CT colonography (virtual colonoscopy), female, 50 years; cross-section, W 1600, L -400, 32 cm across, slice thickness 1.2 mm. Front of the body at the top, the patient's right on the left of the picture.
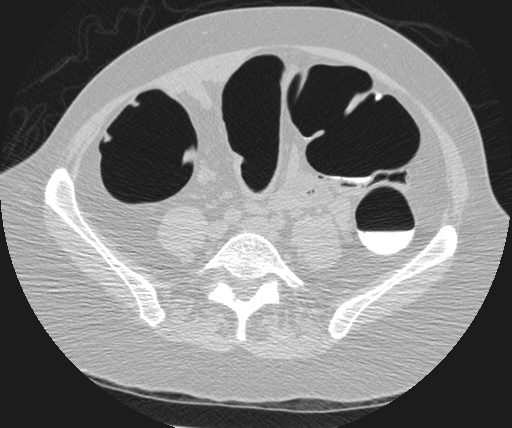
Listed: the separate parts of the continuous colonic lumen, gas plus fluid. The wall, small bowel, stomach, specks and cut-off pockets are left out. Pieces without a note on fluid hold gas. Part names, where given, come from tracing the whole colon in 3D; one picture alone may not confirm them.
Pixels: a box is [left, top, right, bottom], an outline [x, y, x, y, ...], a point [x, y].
Patient supine (lying on the back): fluid settles along the back wall.
Level: about 2 cm below the top of the iliac crests. 4 separate pieces of colon lumen.
| Part | Side | Place | Width | Content |
| --- | --- | --- | --- | --- |
| ascending colon | on the patient's right | [99, 90, 196, 202] | 4.9 cm | gas |
| sigmoid colon | near the midline | [222, 56, 283, 190] | 3.6 cm | gas |
| transverse colon | on the patient's left | [288, 65, 419, 182] | 4.2 cm | a little fluid, tagged (590 HU), up to 5 mm deep, fluid at [345, 175, 369, 182] |
| junction of the sigmoid and descending colon | on the patient's left | [356, 187, 413, 254] | 3.5 cm | about 35% fluid, contrast-tagged, about 710 HU, up to 17 mm deep, fluid at [358, 228, 413, 254] |
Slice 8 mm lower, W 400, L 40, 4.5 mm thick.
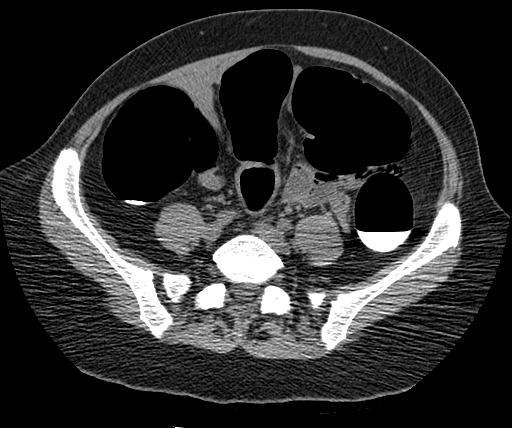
6 separate pieces of colon lumen.
| Part | Side | Place | Width | Content |
| --- | --- | --- | --- | --- |
| ascending colon | on the patient's right | [104, 87, 193, 200] | 5.0 cm | gas, with bright residue at its wall |
| ascending colon near the cecum | on the patient's right | [194, 114, 214, 167] | 1.2 cm | gas |
| sigmoid colon | near the midline | [221, 51, 290, 160] | 3.7 cm | gas |
| sigmoid colon near the rectum | near the midline | [241, 169, 273, 204] | 1.9 cm | gas |
| transverse colon | on the patient's left | [293, 68, 409, 172] | 4.8 cm | gas |
| junction of the sigmoid and descending colon | on the patient's left | [356, 176, 411, 250] | 3.4 cm | about 25% fluid, tagged (700 HU), up to 14 mm deep, fluid at [359, 228, 408, 250] |
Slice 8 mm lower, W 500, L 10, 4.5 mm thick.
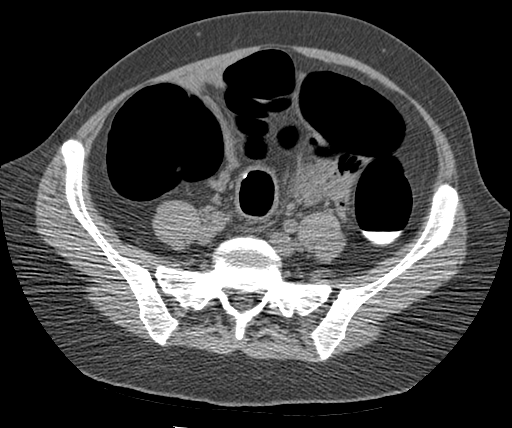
The open lumen of the colon shows in 7 places.
| Part | Side | Place | Width | Content |
| --- | --- | --- | --- | --- |
| ascending colon | on the patient's right | [108, 84, 221, 199] | 4.9 cm | gas |
| sigmoid colon | near the midline | [224, 50, 293, 97] | 2.8 cm | gas |
| sigmoid colon | near the midline | outline [228, 92, 234, 93, 256, 103, 263, 114, 248, 115, 235, 111, 228, 104] | 1.0 cm | gas |
| sigmoid colon near the rectum | near the midline | [240, 172, 272, 214] | 2.0 cm | gas |
| sigmoid colon | near the midline | [241, 119, 263, 133] | 0.8 cm | gas |
| transverse colon | on the patient's left | [302, 73, 402, 153] | 4.0 cm | gas |
| junction of the sigmoid and descending colon | on the patient's left | [356, 159, 410, 242] | 3.5 cm | 10% of it is fluid, tagged (640 HU), up to 9 mm deep, fluid at [363, 228, 400, 242] |